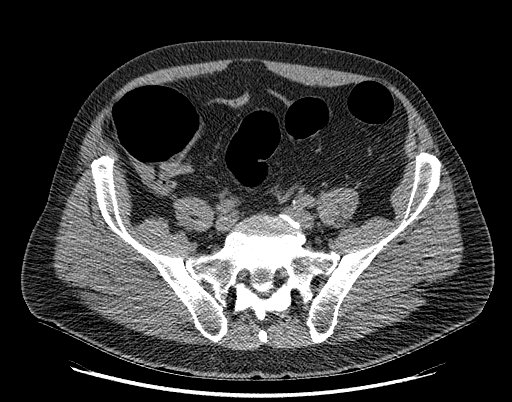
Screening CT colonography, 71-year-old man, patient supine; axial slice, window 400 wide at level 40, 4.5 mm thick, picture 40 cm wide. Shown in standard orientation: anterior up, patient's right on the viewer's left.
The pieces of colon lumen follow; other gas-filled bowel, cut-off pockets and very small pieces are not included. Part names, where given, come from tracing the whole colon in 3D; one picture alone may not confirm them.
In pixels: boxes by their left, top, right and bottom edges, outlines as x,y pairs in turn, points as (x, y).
The slice lies about 6 cm below the iliac crests. The open lumen of the colon shows in 4 places.
1. Cecum, on the patient's right: (l=113, t=87, r=196, b=160); 5.6 cm wide; gas only.
2. Sigmoid colon, near the midline: (l=227, t=113, r=278, b=181); 3.0 cm wide; no fluid.
3. Sigmoid colon, on the patient's left: (l=286, t=99, r=327, b=137); 2.6 cm wide; gas-filled, no fluid.
4. Sigmoid-descending junction, on the patient's left: (l=350, t=82, r=391, b=122); 3.0 cm wide; gas-filled, no fluid.
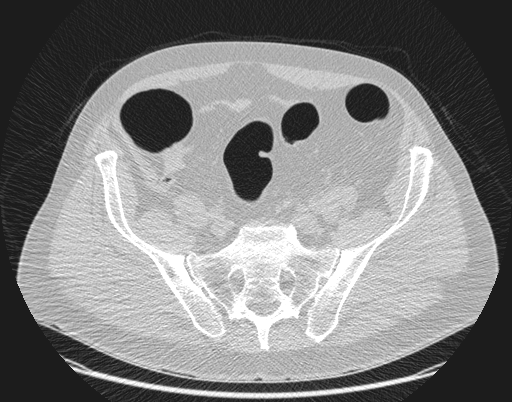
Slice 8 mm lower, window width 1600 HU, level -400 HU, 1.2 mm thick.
The open lumen of the colon shows in 4 places.
1. Cecum, on the patient's right: (l=121, t=89, r=191, b=151); 4.6 cm wide; gas only.
2. Sigmoid colon, near the midline: (l=224, t=122, r=272, b=199); 3.0 cm wide; gas only.
3. Sigmoid colon, on the patient's left: (l=282, t=103, r=318, b=141); 2.5 cm wide; gas only.
4. Sigmoid-descending junction, on the patient's left: (l=346, t=84, r=388, b=121); 2.8 cm wide; gas-filled, no fluid.
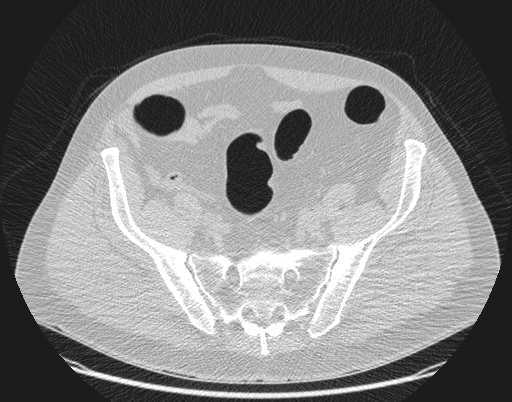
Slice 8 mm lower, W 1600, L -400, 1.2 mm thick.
4 separate pieces of colon lumen.
1. Cecum, on the patient's right: (l=134, t=95, r=183, b=134); 2.8 cm wide; no fluid.
2. Sigmoid colon, near the midline: (l=227, t=133, r=271, b=213); 3.3 cm wide; gas only.
3. Sigmoid colon, near the midline: (l=275, t=109, r=310, b=159); 2.2 cm wide; gas only.
4. Sigmoid-descending junction, on the patient's left: (l=345, t=86, r=384, b=123); 2.8 cm wide; filled with gas.